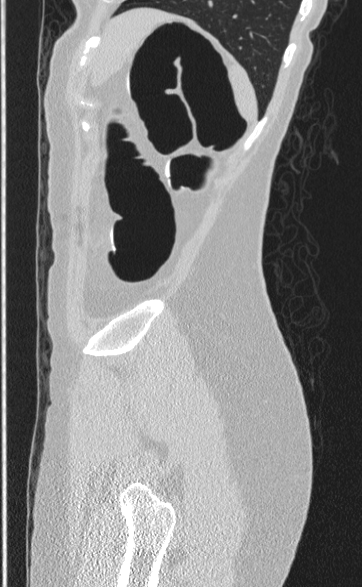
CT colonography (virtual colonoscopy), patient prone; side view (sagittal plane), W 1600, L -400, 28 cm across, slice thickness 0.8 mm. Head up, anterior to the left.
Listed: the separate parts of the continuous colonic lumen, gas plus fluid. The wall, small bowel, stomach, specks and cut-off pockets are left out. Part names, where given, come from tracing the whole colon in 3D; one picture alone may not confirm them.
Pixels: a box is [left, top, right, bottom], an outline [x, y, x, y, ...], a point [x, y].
The plane lies 11 cm left of the midline. 3 separate pieces of colon lumen.
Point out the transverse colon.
[105, 123, 174, 281], 4.5 cm wide, gas, with bright residue at its wall; stretch from the descending colon to the transverse colon, [130, 23, 246, 154], 3.6 cm wide, gas, with bright residue at its wall.
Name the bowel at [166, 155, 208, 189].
Descending colon, 2.4 cm wide, about 5% fluid, tagged bright, near 640 HU, up to 4 mm deep, fluid at [166, 161, 170, 176].